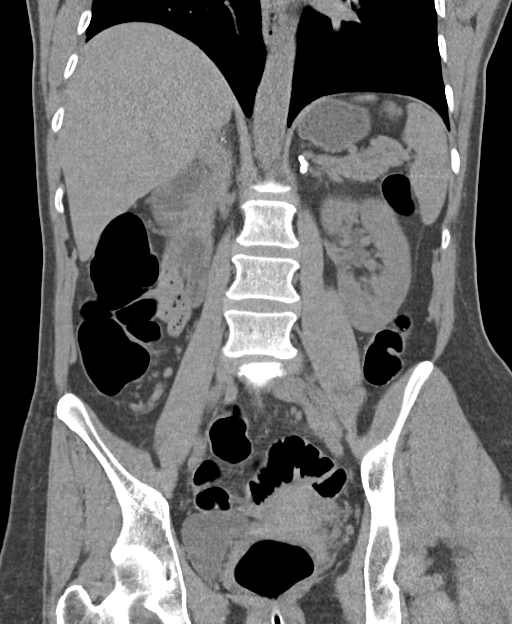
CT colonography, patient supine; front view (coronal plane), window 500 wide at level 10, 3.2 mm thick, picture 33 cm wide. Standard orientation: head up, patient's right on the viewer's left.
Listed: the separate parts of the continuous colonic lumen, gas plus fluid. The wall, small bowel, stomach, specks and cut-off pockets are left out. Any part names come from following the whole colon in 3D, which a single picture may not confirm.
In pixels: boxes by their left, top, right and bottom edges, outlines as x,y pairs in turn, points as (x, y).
10 separate pieces of colon lumen.
1. Colon, on the patient's right: (l=79, t=323, r=148, b=393); 3.2 cm wide; no fluid.
2. Colon, on the patient's right: (l=84, t=305, r=104, b=315); 0.7 cm wide; no fluid.
3. Colon, on the patient's right: (l=91, t=214, r=157, b=308); 3.5 cm wide; no fluid.
4. Colon, on the patient's right: (l=119, t=300, r=152, b=323); 1.1 cm wide; gas-filled, no fluid.
5. Colon, on the patient's right: (l=128, t=324, r=158, b=339); 1.0 cm wide; gas-filled, no fluid.
6. Colon, near the midline: (l=211, t=418, r=249, b=461); 2.0 cm wide; gas-filled, no fluid.
7. Colon, near the midline: (l=236, t=543, r=311, b=594); 3.2 cm wide; filled with gas.
8. Colon, on the patient's left: (l=365, t=345, r=398, b=384); 1.8 cm wide; filled with gas.
9. Colon, on the patient's left: (l=376, t=331, r=400, b=350); 0.8 cm wide; no fluid.
10. Colon, on the patient's left: (l=383, t=176, r=409, b=209); 1.6 cm wide; filled with gas.